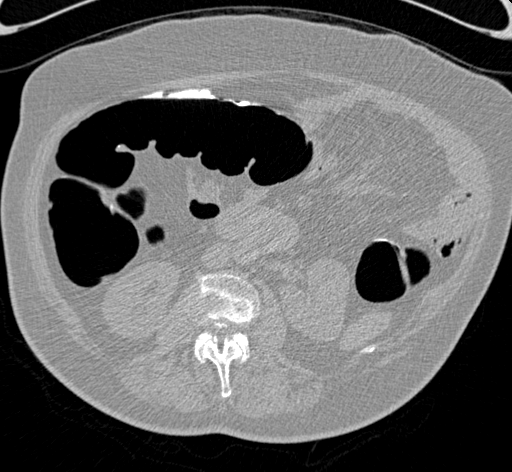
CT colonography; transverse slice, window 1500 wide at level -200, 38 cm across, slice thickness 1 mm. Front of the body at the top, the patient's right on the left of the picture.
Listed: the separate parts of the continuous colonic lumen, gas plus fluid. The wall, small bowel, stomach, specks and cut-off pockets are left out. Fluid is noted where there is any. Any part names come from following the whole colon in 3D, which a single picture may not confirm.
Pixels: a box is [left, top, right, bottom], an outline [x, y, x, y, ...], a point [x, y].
Patient prone (face down): fluid settles along the anterior wall.
Height: about 6 cm above the iliac crests. 6 separate pieces of colon lumen.
Loop of colon, on the patient's right, at [49, 179, 138, 286]: 5.1 cm wide. Loop of colon, across the midline, at outline [189, 89, 207, 89, 218, 102, 238, 107, 264, 107, 293, 122, 301, 130, 305, 145, 311, 145, 307, 164, 282, 181, 259, 184, 249, 173, 256, 161, 253, 156, 241, 172, 228, 175, 217, 167, 204, 165, 200, 150, 194, 156, 175, 152, 165, 157, 152, 138, 140, 149, 122, 142, 115, 146, 115, 152, 133, 157, 130, 173, 115, 187, 69, 173, 58, 165, 56, 156, 62, 139, 95, 113, 155, 92, 170, 94]: 4.7 cm wide, about 5% fluid, contrast-tagged, about 740 HU, up to 9 mm deep, fluid at [141, 89, 215, 100]. Loop of colon, on the patient's right, at outline [132, 191, 138, 193, 142, 198, 142, 210, 141, 213, 136, 217, 133, 217, 126, 211, 117, 200, 117, 198, 121, 195, 130, 197, 130, 192]: 1.3 cm wide. Loop of colon, on the patient's right, at [147, 227, 162, 241]: 0.8 cm wide. Loop of colon, on the patient's left, at [356, 242, 404, 301]: 3.4 cm wide, gas-filled; some tagged residue lies along the wall. Loop of colon, on the patient's left, at [406, 249, 428, 283]: 1.5 cm wide.